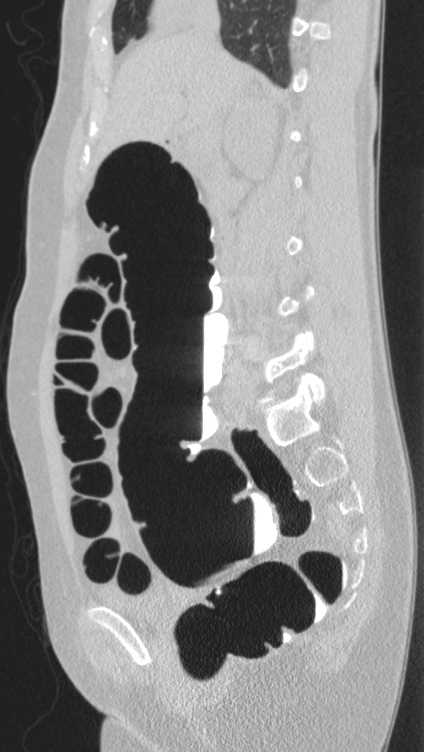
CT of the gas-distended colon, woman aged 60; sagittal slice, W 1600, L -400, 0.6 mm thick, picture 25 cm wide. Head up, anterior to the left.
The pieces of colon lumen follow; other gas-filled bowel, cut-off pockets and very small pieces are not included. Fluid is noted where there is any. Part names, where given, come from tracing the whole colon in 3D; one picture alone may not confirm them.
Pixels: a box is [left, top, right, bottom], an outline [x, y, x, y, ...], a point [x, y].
Patient supine (lying on the back): fluid settles along the posterior wall.
The plane lies 3 cm right of the midline. 4 separate pieces of colon lumen.
1. Hepatic flexure running into the ascending colon: outline [134, 142, 157, 145, 171, 164, 186, 171, 214, 231, 207, 262, 217, 270, 221, 299, 213, 313, 227, 321, 221, 376, 205, 393, 217, 426, 205, 439, 181, 439, 178, 446, 198, 445, 185, 456, 189, 463, 204, 451, 230, 456, 249, 485, 232, 492, 231, 502, 259, 494, 278, 534, 267, 550, 224, 563, 192, 587, 172, 580, 154, 562, 141, 535, 147, 523, 133, 518, 119, 467, 120, 429, 138, 381, 133, 355, 139, 345, 125, 299, 122, 263, 128, 255, 110, 246, 120, 227, 95, 224, 87, 201, 105, 160]; 5.5 cm wide; about 10% fluid, tagged (1550 HU), fluid at [192, 266, 227, 440], [183, 445, 199, 454] and [246, 493, 278, 556].
2. Rectum near the sigmoid colon: outline [269, 562, 290, 567, 324, 605, 324, 614, 298, 632, 281, 625, 280, 632, 288, 634, 289, 640, 277, 647, 264, 640, 267, 651, 262, 655, 250, 658, 227, 651, 211, 676, 194, 677, 181, 659, 176, 637, 179, 619, 195, 605, 214, 610, 215, 605, 207, 598, 213, 590, 219, 597, 223, 586, 251, 568]; 3.9 cm wide; under 5% fluid, tagged (990 HU), up to 9 mm deep, fluid at [311, 596, 325, 624] and [279, 633, 289, 644].
3. Sigmoid colon: outline [235, 430, 237, 433, 255, 430, 255, 435, 273, 453, 290, 477, 289, 491, 294, 493, 297, 500, 308, 503, 309, 522, 299, 535, 283, 535, 281, 532, 279, 503, 255, 483, 251, 471, 233, 443]; 1.8 cm wide.
4. Upper rectum or lowest sigmoid colon: outline [307, 552, 328, 553, 345, 564, 346, 583, 332, 602, 328, 602, 315, 587, 314, 582, 301, 569, 299, 562, 302, 561, 301, 556]; 2.0 cm wide; about 10% fluid, tagged bright, near 360 HU, up to 5 mm deep, fluid at [339, 560, 346, 589].